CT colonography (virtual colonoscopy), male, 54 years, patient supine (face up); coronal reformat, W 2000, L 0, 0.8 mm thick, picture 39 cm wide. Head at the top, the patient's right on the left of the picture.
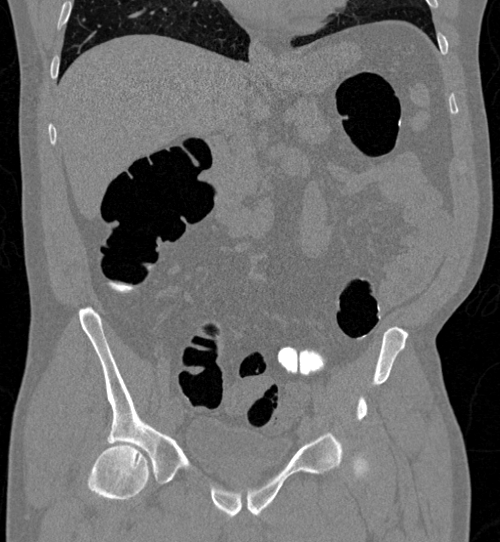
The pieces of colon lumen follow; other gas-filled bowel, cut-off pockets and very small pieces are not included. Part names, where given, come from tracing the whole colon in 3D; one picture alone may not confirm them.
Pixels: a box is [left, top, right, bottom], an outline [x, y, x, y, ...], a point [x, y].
5 separate pieces of colon lumen.
Ascending colon near the cecum, on the patient's right, at outline [189, 138, 201, 139, 210, 153, 210, 166, 202, 169, 196, 179, 212, 187, 211, 209, 194, 222, 181, 214, 184, 231, 175, 240, 163, 241, 159, 235, 155, 238, 157, 258, 140, 263, 147, 272, 141, 281, 133, 284, 107, 277, 101, 265, 105, 255, 101, 247, 109, 247, 107, 240, 120, 224, 117, 219, 105, 220, 101, 213, 108, 186, 123, 172, 132, 179, 128, 169, 135, 161, 145, 157, 151, 166, 151, 155, 163, 150, 170, 152, 174, 147, 180, 148, 198, 167, 199, 161, 183, 143]: 5.0 cm wide, gas-filled; some tagged residue lies along the wall. Sigmoid colon near the rectum, on the patient's right, at [179, 337, 221, 408]: 2.5 cm wide, filled with gas. Sigmoid colon, on the patient's left, at [278, 347, 323, 374]: 1.8 cm wide, filled with fluid, tagged (1240 HU). Descending colon running into the left colic (splenic) flexure, on the patient's left, at [336, 73, 399, 156]: 4.0 cm wide, filled with gas. Junction of the sigmoid and descending colon, on the patient's left, at [337, 280, 377, 337]: 2.8 cm wide, gas-filled; some tagged residue lies along the wall.